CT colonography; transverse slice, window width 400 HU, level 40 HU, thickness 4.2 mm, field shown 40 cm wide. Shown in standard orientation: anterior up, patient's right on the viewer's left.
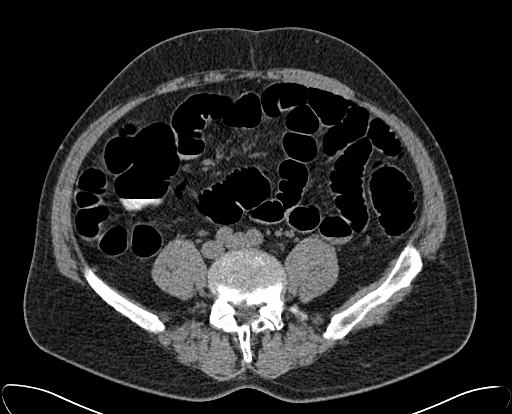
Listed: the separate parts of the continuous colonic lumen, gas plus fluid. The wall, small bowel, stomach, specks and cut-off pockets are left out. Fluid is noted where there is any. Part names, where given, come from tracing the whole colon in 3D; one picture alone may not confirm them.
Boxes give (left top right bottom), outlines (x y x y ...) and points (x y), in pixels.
The fluid lies against the back wall of the bowel, so the patient is supine.
Level: about 1 cm below the top of the iliac crests. 3 separate pieces of colon lumen.
| Part | Side | Place | Width | Content |
| --- | --- | --- | --- | --- |
| cecum | on the patient's right | (106 124 178 208) | 3.3 cm | fluid fills about 10%, tagged (210 HU), up to 10 mm deep, fluid at (121 196 159 208) |
| sigmoid colon | near the midline | outline (242 169 258 173 263 177 267 183 267 193 259 201 247 207 238 199 234 199 233 204 241 210 236 220 227 222 214 220 202 206 201 197 203 199 205 197 205 191 212 193 213 187 218 184 222 187 228 176 231 177 236 171 241 173) | 2.5 cm | gas |
| sigmoid-descending junction | on the patient's left | (371 169 413 233) | 2.6 cm | gas |
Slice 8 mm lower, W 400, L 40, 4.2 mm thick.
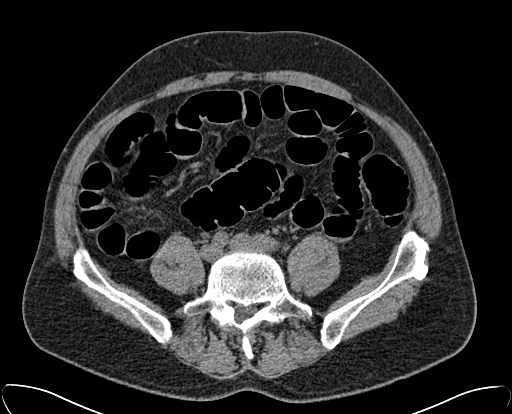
The open lumen of the colon shows in 3 places.
| Part | Side | Place | Width |
| --- | --- | --- | --- |
| cecum | on the patient's right | (141 137 174 174) | 1.8 cm |
| sigmoid colon | near the midline | outline (253 160 270 164 278 180 273 189 268 183 264 184 270 195 260 205 247 209 238 203 237 207 242 212 238 220 222 225 217 217 213 217 211 222 214 226 209 229 184 211 184 206 194 199 196 193 207 189 212 194 214 183 228 174 238 175 239 168) | 2.6 cm |
| sigmoid-descending junction | on the patient's left | (364 156 406 214) | 2.5 cm |
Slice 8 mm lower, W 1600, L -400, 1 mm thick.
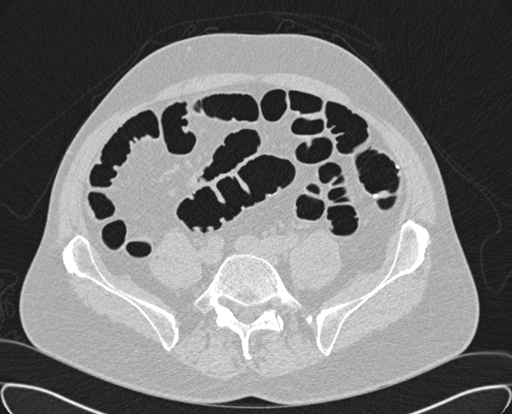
3 separate pieces of colon lumen.
| Part | Side | Place | Width |
| --- | --- | --- | --- |
| sigmoid colon | across the midline | outline (262 155 287 160 293 166 294 174 289 183 283 187 277 185 275 191 266 192 261 200 246 206 242 204 230 219 221 216 218 219 220 226 215 229 210 224 205 231 198 225 190 228 178 216 180 204 187 198 193 200 196 192 204 187 209 187 217 201 225 204 217 183 226 177 234 177 249 195 249 186 238 171) | 2.7 cm |
| sigmoid-descending junction | on the patient's left | (356 150 398 193) | 2.7 cm |
| sigmoid-descending junction | on the patient's left | (378 197 394 208) | 0.7 cm |